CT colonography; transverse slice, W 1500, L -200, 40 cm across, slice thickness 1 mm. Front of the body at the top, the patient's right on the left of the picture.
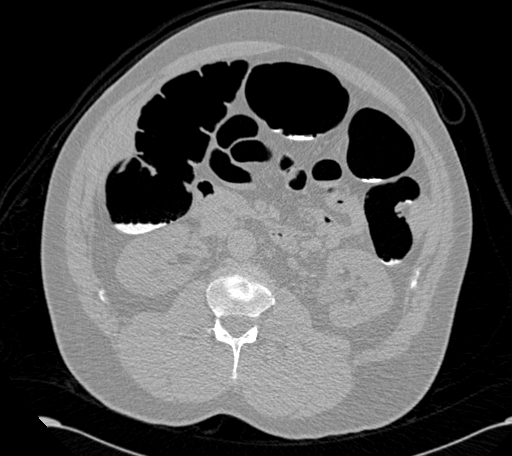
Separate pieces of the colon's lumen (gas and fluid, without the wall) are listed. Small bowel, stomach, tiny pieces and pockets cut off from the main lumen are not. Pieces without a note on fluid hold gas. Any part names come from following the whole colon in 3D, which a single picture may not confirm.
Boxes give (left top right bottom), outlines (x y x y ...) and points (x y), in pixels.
Patient supine (lying on the back): fluid settles along the posterior wall.
Height: about 7 cm above the top of the iliac crests. The open lumen of the colon shows in 4 places.
| Part | Side | Place | Width | Content |
| --- | --- | --- | --- | --- |
| colonic loop | on the patient's right | outline (239 60 246 62 246 71 234 97 222 102 225 114 212 131 198 127 209 136 201 160 186 159 193 175 190 182 182 181 191 194 186 211 169 219 166 225 143 233 118 229 107 207 109 174 119 164 115 172 123 172 133 158 139 162 140 171 146 168 152 177 158 173 138 155 144 152 136 147 136 133 145 131 138 126 142 108 156 95 165 99 162 87 178 76 196 71 202 77 201 68 205 65 225 62 230 66) | 4.7 cm | 5% of it is fluid, tagged (550 HU), up to 11 mm deep, fluid at (115 221 166 234) |
| colonic loop | on the patient's left | (245 62 348 139) | 5.4 cm | a little fluid, tagged (760 HU), up to 5 mm deep, fluid at (287 134 313 139) |
| colonic loop | on the patient's left | (347 108 414 182) | 4.7 cm | under 5% fluid, contrast-tagged, about 960 HU, up to 5 mm deep, fluid at (362 177 381 182) |
| colonic loop | on the patient's left | outline (403 177 408 177 417 184 418 194 412 199 399 200 393 211 398 218 404 218 411 235 411 244 402 257 384 260 376 252 370 233 364 207 365 200 369 197 366 194 371 188 395 183) | 3.0 cm | gas, with bright residue at its wall |